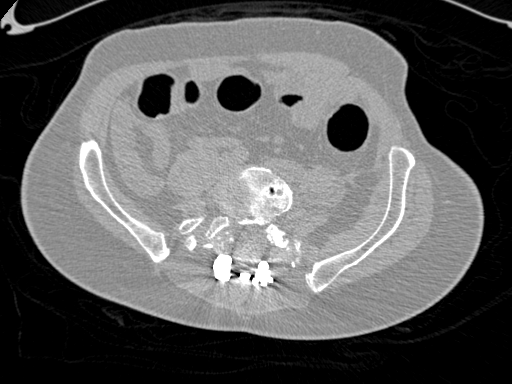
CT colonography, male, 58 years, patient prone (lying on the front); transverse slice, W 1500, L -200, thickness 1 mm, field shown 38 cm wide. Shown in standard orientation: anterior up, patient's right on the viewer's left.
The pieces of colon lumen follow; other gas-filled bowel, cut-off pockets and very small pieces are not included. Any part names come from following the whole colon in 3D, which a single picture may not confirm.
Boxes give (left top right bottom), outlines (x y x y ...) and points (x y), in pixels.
Level: about 3 cm below the top of the iliac crests. Colon lumen: 4 pieces.
1. Sigmoid colon, on the patient's right: (138 75 173 116); 2.1 cm wide; filled with gas.
2. Sigmoid colon, on the patient's right: (185 81 197 101); 0.9 cm wide; filled with gas.
3. Sigmoid colon, near the midline: (218 76 259 110); 2.5 cm wide; gas-filled, no fluid.
4. Sigmoid-descending junction, on the patient's left: (328 104 367 150); 2.9 cm wide; no fluid.